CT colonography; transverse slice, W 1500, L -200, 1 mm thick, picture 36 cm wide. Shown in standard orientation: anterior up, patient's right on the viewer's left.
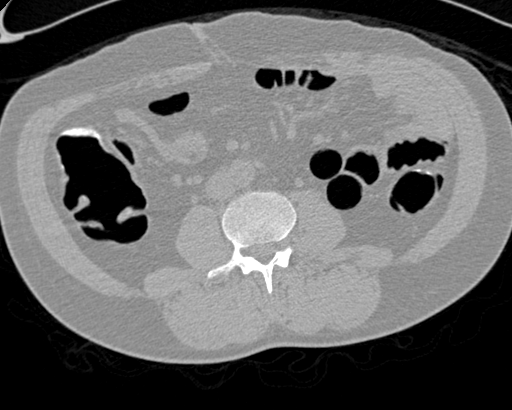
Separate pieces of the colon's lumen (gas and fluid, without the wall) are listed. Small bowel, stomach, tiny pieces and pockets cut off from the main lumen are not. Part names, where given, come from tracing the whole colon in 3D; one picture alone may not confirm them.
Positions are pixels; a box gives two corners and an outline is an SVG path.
Patient prone: fluid settles along the anterior wall.
Height: about 4 cm above the top of the iliac crests. The open lumen of the colon shows in 2 places.
1. Cecum near the ascending colon, on the patient's right: outline M76 128L95 131L101 149L125 167L130 180L140 189L144 206L126 205L115 217L121 224L144 216L146 228L137 239L120 242L91 237L83 228L103 231V224L98 219L75 217L90 205L89 197L81 193L70 209L65 204L70 176L57 143L62 132Z; 3.3 cm wide; about 5% fluid, tagged (540 HU), up to 9 mm deep, fluid at x1=61 y1=128 x2=99 y2=140.
2. Descending colon, on the patient's left: x1=390 y1=172 x2=434 y2=212; 2.4 cm wide; gas only.